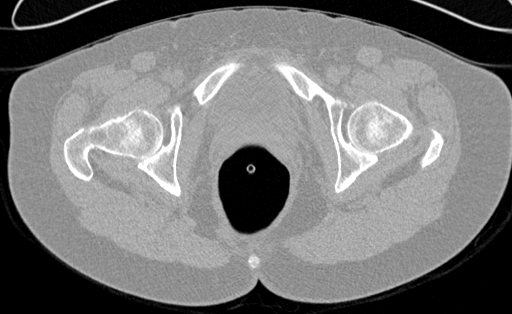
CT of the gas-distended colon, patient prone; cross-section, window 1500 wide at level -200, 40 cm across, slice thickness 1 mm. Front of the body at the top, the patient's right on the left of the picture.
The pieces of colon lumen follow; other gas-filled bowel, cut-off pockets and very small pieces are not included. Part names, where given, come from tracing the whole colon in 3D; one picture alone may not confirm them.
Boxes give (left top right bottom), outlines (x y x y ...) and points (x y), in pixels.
Level: about 15 cm below the iliac crests. The open lumen of the colon shows in one place.
1. Rectum, near the midline: (219 147 288 232); 5.4 cm wide; gas only.